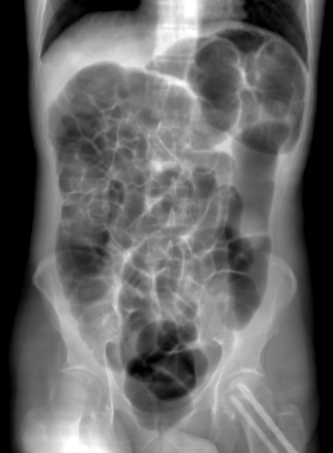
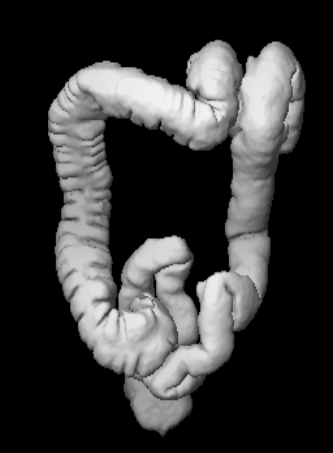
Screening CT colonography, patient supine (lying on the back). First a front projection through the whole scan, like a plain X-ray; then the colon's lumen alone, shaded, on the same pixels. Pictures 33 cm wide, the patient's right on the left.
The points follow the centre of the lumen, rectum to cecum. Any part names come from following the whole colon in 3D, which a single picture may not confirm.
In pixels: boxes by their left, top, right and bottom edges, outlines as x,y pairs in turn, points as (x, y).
Rectum: (159, 427) to (171, 397) to (143, 380) to (152, 369).
Upper rectum or lowest sigmoid colon: (152, 369) to (186, 374) to (168, 351).
Sigmoid colon: (168, 351) to (156, 336) to (183, 337) to (176, 305) to (177, 268) to (171, 249) to (141, 268) to (139, 300) to (136, 337) to (148, 369) to (183, 359) to (193, 375) to (165, 389) to (180, 364) to (215, 354) to (214, 316) to (221, 284) to (241, 306) to (240, 315).
Junction of the sigmoid and descending colon: (240, 315) to (245, 297) to (250, 262) to (248, 249).
Descending colon: (248, 249) to (247, 212) to (254, 177) to (258, 148) to (261, 119) to (268, 81) to (269, 71).
Left colic (splenic) flexure: (269, 71) to (281, 66) to (284, 103).
Transverse colon: (284, 103) to (281, 138) to (247, 128) to (224, 97) to (215, 62) to (215, 71) to (220, 106) to (198, 128) to (167, 105) to (129, 93).
Right colic (hepatic) flexure: (129, 93) to (98, 79) to (79, 103).
Ascending colon: (79, 103) to (76, 135) to (84, 170) to (87, 201) to (85, 230) to (81, 260) to (91, 290).
Cecum-ascending junction: (91, 290) to (101, 326).
Cecum: (101, 326) to (132, 343).
Centerline length 203 cm. Gas 2,350 mL, fluid 180 mL. The largest share of the fluid, 80 mL, is in the ascending colon. Widest in the transverse colon, 4.4 cm. The splenic flexure is 19 cm and the hepatic flexure 17 cm above the iliac crests.